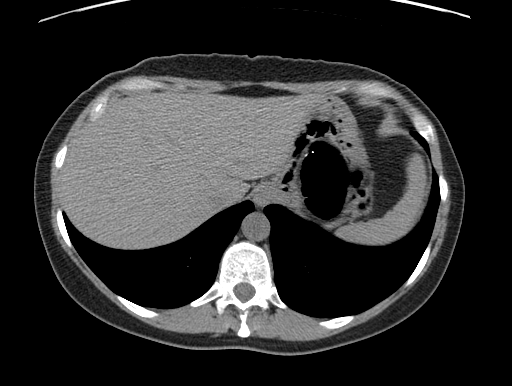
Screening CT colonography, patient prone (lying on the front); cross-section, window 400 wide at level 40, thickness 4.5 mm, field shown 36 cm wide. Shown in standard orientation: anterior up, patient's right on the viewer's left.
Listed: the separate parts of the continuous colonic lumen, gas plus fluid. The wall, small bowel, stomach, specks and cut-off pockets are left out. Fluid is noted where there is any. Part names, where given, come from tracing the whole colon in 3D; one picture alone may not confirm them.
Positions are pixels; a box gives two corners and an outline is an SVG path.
Height: about 16 cm above the top of the iliac crests. The open lumen of the colon shows in one place.
1. Left colic (splenic) flexure, on the patient's left: x1=303 y1=146 x2=343 y2=216; 2.9 cm wide.